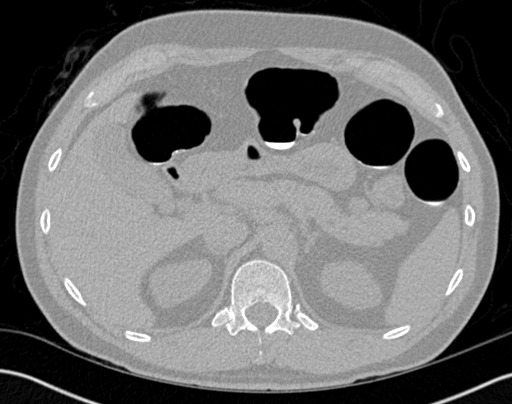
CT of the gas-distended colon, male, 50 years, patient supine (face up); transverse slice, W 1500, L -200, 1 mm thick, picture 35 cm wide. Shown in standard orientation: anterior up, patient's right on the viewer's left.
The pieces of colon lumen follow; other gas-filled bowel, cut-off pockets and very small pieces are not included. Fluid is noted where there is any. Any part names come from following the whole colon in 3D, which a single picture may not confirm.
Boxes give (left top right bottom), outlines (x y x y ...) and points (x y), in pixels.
Height: about 15 cm above the top of the iliac crests. The open lumen of the colon shows in 4 places.
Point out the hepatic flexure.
On the patient's right, outline (147 96 156 97 153 107 190 106 203 112 210 122 208 133 197 145 174 149 166 160 144 158 136 147 132 130 146 114 147 106 143 103), 3.1 cm wide.
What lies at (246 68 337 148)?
Transverse colon, 3.7 cm wide, a little fluid, tagged (1260 HU), up to 6 mm deep, fluid at (265 141 293 148).
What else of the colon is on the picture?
Transverse colon, on the patient's left, (345 100 413 164), 4.2 cm wide.
Descending colon, on the patient's left, (405 140 457 205), 3.6 cm wide, a little fluid, tagged (390 HU), up to 4 mm deep, fluid at (425 200 441 205).